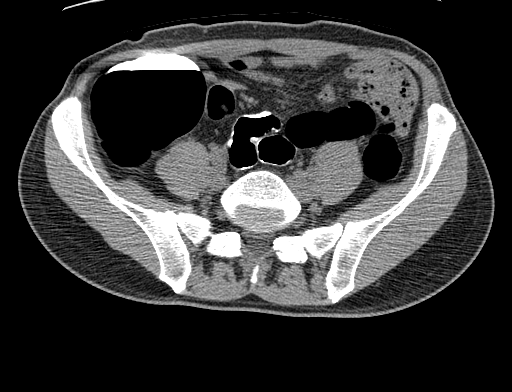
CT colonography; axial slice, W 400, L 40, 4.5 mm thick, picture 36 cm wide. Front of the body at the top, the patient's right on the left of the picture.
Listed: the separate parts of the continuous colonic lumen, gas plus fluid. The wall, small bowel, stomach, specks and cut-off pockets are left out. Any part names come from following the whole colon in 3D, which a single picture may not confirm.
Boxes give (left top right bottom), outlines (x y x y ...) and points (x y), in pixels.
The fluid lies against the anterior wall of the bowel, so the patient is prone.
Height: about 5 cm below the iliac crests. The open lumen of the colon shows in 2 places.
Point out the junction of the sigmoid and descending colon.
On the patient's left, (364 135 400 178), 2.0 cm wide, filled with gas.
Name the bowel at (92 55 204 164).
Cecum, 5.8 cm wide, fluid fills about 15%, contrast-tagged, about 1280 HU, up to 13 mm deep, fluid at (108 55 199 73).
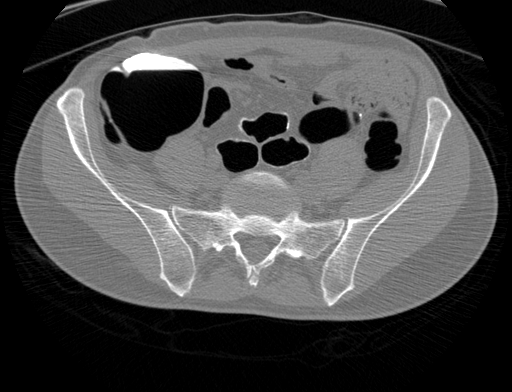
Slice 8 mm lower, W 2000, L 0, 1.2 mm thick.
3 separate pieces of colon lumen.
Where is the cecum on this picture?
On the patient's right, (101 53 203 150), 5.9 cm wide, about 15% fluid, tagged (1530 HU), up to 15 mm deep, fluid at (109 53 197 74); on the patient's right, (105 116 119 142), 0.7 cm wide, filled with gas.
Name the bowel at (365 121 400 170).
Junction of the sigmoid and descending colon, 2.1 cm wide, filled with gas.
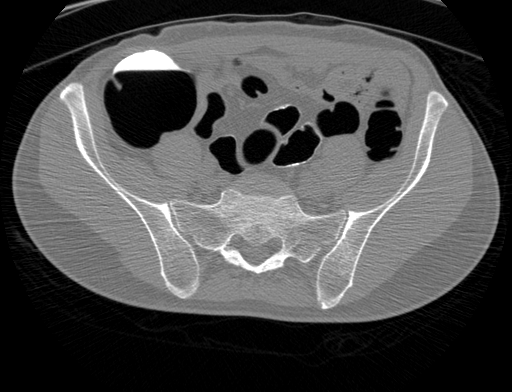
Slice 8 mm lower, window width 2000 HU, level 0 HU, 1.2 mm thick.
3 separate pieces of colon lumen.
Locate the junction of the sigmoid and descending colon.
On the patient's left, (365 110 401 160), 2.0 cm wide, filled with gas.
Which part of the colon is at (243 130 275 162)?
Sigmoid colon, 1.9 cm wide, gas-filled, no fluid.
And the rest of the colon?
Cecum, on the patient's right, (105 50 195 147), 5.0 cm wide, about 15% fluid, contrast-tagged, about 1840 HU, up to 17 mm deep, fluid at (114 50 186 73).